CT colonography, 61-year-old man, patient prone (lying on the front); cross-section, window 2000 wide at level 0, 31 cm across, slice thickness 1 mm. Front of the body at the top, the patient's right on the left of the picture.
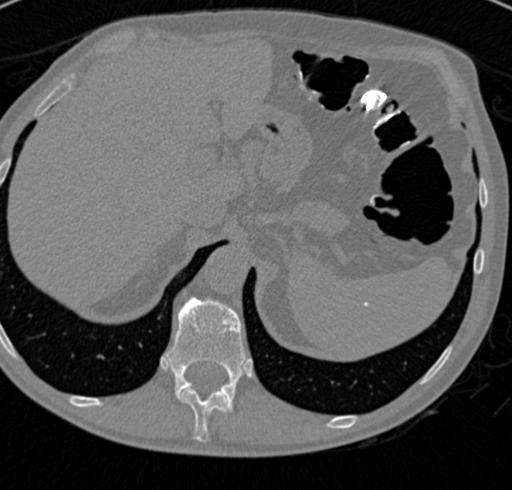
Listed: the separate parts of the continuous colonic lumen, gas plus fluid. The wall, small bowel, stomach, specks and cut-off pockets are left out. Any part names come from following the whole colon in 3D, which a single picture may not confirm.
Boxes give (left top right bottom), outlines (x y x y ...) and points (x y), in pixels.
The slice lies about 12 cm above the top of the iliac crests. Colon lumen: 3 pieces.
1. Transverse colon, on the patient's left: outline (297 51 314 55 315 65 324 59 342 63 345 56 361 60 367 65 367 73 351 88 343 106 329 109 320 101 324 94 308 85 312 73 304 77 301 63 293 57); 2.2 cm wide; gas, with bright residue at its wall.
2. Descending colon running into the splenic flexure, on the patient's left: outline (429 137 431 142 425 145 439 155 449 180 446 194 452 200 452 216 445 222 447 230 437 240 424 243 415 236 402 239 387 234 375 219 364 214 364 208 394 218 400 215 396 207 376 205 376 198 393 198 383 190 382 175 396 158); 3.5 cm wide; gas only.
3. Splenic flexure, on the patient's left: (374 112 415 150); 1.9 cm wide; fluid fills about 15%, tagged bright, near 700 HU, fluid at (374 112 395 130).